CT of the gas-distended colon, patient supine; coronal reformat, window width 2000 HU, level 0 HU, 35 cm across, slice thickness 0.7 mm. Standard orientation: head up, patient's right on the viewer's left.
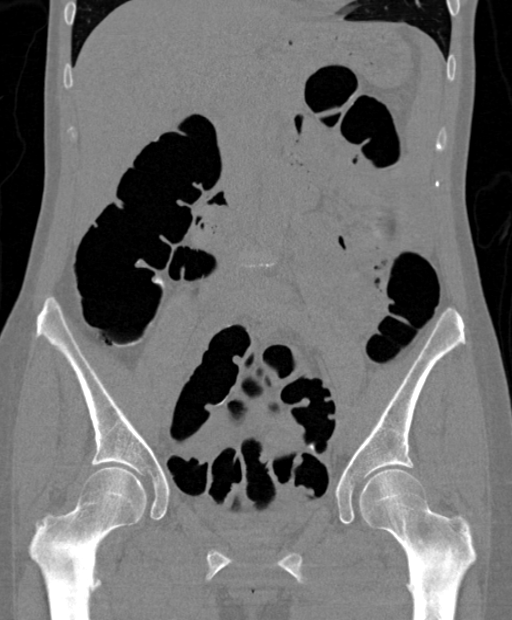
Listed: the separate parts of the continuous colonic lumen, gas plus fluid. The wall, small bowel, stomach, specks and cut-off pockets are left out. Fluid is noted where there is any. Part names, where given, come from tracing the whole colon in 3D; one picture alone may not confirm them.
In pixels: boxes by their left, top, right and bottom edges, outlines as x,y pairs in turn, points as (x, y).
The open lumen of the colon shows in 9 places.
| Part | Side | Place | Width | Content |
| --- | --- | --- | --- | --- |
| ascending colon near the hepatic flexure | on the patient's right | outline (193,115,204,117,212,125,219,174,209,189,204,189,201,181,191,182,200,192,192,203,175,200,178,206,189,208,191,220,176,242,158,235,170,248,164,267,151,266,142,258,133,263,135,268,152,271,150,281,160,289,160,296,153,316,140,334,121,341,90,324,84,316,75,265,77,252,89,229,98,226,96,220,104,209,112,204,124,208,124,202,117,196,118,187,123,175,135,166,139,154,147,145,158,142,164,133,187,136,179,126) | 4.8 cm | gas, with bright residue at its wall |
| sigmoid colon | on the patient's right | outline (234,325,241,326,249,340,241,356,235,353,231,357,237,366,234,383,217,403,206,402,203,408,208,415,195,431,184,438,173,437,171,428,175,408,183,388,203,362,213,337) | 2.6 cm | gas |
| sigmoid colon | near the midline | (l=243, t=381, r=257, b=394) | 0.7 cm | gas |
| sigmoid colon | near the midline | (l=263, t=345, r=292, b=377) | 1.5 cm | gas |
| sigmoid colon | on the patient's left | outline (301,378,320,380,320,385,329,392,329,396,324,396,323,400,333,402,333,413,328,412,326,418,333,420,334,425,321,452,317,451,314,440,306,441,306,428,292,413,293,408,306,408,310,404,310,399,304,396,293,403,287,403,281,398,284,388) | 1.7 cm | gas |
| descending colon near the left colic (splenic) flexure | on the patient's left | (l=305, t=66, r=356, b=111) | 2.6 cm | gas |
| descending colon near the left colic (splenic) flexure | on the patient's left | (l=322, t=113, r=339, b=125) | 0.7 cm | gas |
| descending colon | on the patient's left | outline (361,96,375,99,385,106,390,115,398,142,398,156,393,163,377,166,365,155,362,149,370,142,370,137,354,143,342,134,343,119) | 2.6 cm | gas |
| junction of the sigmoid and descending colon | on the patient's left | outline (405,253,418,255,433,269,438,284,437,303,431,316,415,329,410,341,401,345,393,356,379,362,369,356,367,344,373,336,382,335,378,328,382,321,388,316,413,327,407,318,389,309,389,305,395,303,388,295,392,269,395,261) | 3.3 cm | gas |